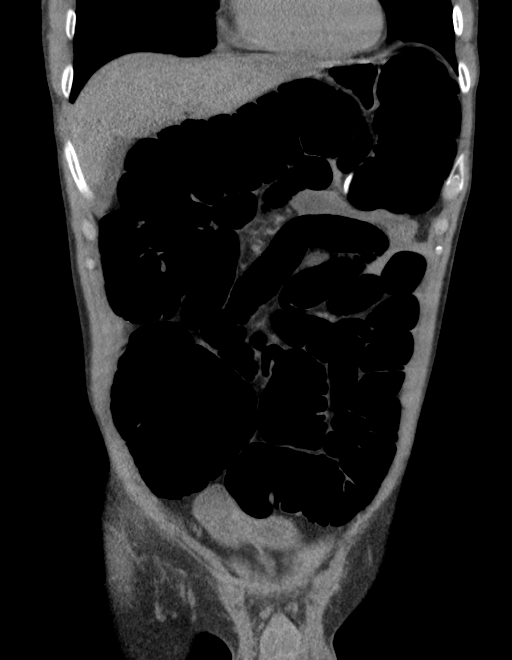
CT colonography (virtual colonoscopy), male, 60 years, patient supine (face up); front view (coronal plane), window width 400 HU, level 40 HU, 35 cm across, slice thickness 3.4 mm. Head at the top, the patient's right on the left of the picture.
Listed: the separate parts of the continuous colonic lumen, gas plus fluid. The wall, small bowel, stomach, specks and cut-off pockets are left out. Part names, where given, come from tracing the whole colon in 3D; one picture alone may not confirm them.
Boxes give (left top right bottom), outlines (x y x y ...) and points (x y), in pixels.
Colon lumen: 7 pieces.
| Part | Side | Place | Width | Content |
| --- | --- | --- | --- | --- |
| transverse colon near the right colic (hepatic) flexure | across the midline | outline (297 82 316 83 355 105 355 127 342 149 336 155 309 152 298 129 300 155 288 162 278 150 284 168 274 177 265 180 259 173 256 186 222 189 210 203 187 190 193 204 209 209 207 223 194 226 212 233 208 273 177 297 169 316 162 310 150 320 131 321 124 310 116 311 102 249 106 216 122 213 142 235 146 246 136 261 151 252 160 274 169 269 162 258 168 250 154 247 144 230 147 220 136 219 120 196 121 180 136 172 127 166 131 152 145 140 161 145 163 132 183 132 188 121 204 122 207 133 214 118 227 116 233 123 246 106 258 108 259 99 280 95 281 88) | 4.5 cm | filled with gas |
| cecum | on the patient's right | (113 323 255 498) | 7.4 cm | gas only |
| sigmoid colon | on the patient's left | outline (370 434 390 442 393 450 373 492 342 521 334 523 328 517 323 523 311 520 301 508 284 509 281 499 276 503 273 483 265 497 268 512 254 515 242 507 227 486 233 462 248 447 259 444 335 462 341 474 340 492 347 494 348 482 361 493 342 460 355 449 366 455 362 442) | 3.7 cm | no fluid |
| sigmoid colon | near the midline | (259 345 326 447) | 3.7 cm | gas-filled, no fluid |
| transverse colon | on the patient's left | outline (363 126 369 138 368 150 356 164 350 169 346 170 342 168 339 164 339 160 354 141 358 132) | 1.2 cm | gas only |
| splenic flexure running into the transverse colon | on the patient's left | (353 55 458 212) | 4.8 cm | gas-filled, no fluid |
| junction of the sigmoid and descending colon | on the patient's left | (373 403 397 437) | 1.6 cm | gas only |